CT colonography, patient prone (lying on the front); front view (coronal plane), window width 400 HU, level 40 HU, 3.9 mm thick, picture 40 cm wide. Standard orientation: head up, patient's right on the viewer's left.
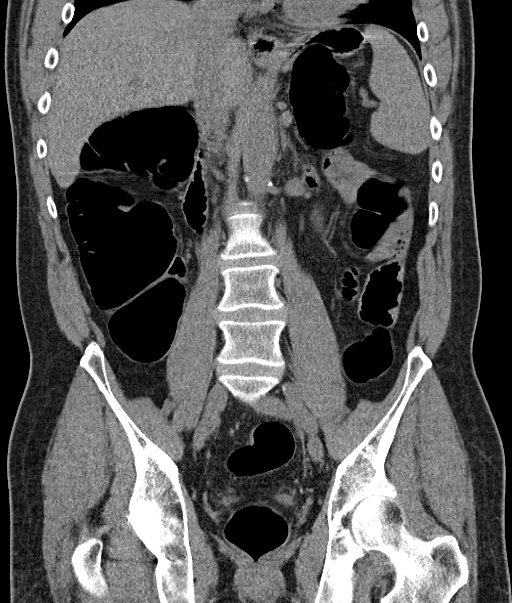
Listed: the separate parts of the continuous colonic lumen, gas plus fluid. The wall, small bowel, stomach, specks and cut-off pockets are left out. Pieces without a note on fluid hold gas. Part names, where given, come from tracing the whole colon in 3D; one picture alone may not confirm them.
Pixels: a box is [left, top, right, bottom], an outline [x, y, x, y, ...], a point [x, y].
Colon lumen: 11 pieces.
Ascending colon near the cecum, on the patient's right, at outline [82, 182, 126, 197, 127, 203, 113, 204, 125, 214, 146, 203, 159, 206, 170, 221, 175, 243, 167, 265, 157, 276, 128, 298, 104, 307, 96, 301, 81, 258, 94, 256, 97, 251, 79, 248, 89, 240, 77, 241, 70, 220, 86, 213, 68, 210, 87, 197, 70, 196, 70, 190]: 5.6 cm wide. Hepatic flexure running into the ascending colon, on the patient's right, at outline [86, 146, 90, 148, 97, 159, 100, 161, 100, 165, 92, 167, 87, 167, 84, 165, 82, 157]: 1.1 cm wide. Transverse colon running into the hepatic flexure, on the patient's right, at [90, 107, 196, 179]: 3.9 cm wide. Cecum, on the patient's right, at outline [168, 279, 173, 279, 182, 290, 180, 311, 170, 342, 155, 358, 134, 358, 114, 340, 110, 320, 116, 312]: 4.5 cm wide. Transverse colon near the hepatic flexure, on the patient's right, at [156, 176, 172, 185]: 0.5 cm wide. Rectum, near the midline, at [227, 509, 285, 559]: 3.4 cm wide. Rectosigmoid region, near the midline, at outline [265, 424, 279, 424, 288, 431, 293, 442, 290, 456, 281, 464, 262, 471, 250, 473, 236, 471, 230, 464, 231, 459, 242, 449, 258, 450, 255, 432]: 2.8 cm wide. Descending colon running into the left colic (splenic) flexure, on the patient's left, at [291, 52, 347, 146]: 3.1 cm wide. Sigmoid-descending junction, on the patient's left, at [345, 337, 391, 381]: 2.1 cm wide. Transverse colon, on the patient's left, at [352, 211, 386, 247]: 2.2 cm wide. Transverse colon, on the patient's left, at [360, 182, 393, 214]: 2.1 cm wide.